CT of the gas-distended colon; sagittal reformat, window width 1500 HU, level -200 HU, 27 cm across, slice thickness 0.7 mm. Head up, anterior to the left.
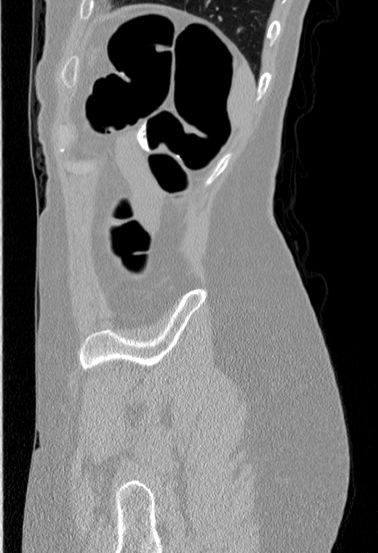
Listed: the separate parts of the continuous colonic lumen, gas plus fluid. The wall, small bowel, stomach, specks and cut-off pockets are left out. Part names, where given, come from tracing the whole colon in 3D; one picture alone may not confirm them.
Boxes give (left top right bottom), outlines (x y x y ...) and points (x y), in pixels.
Position: prone, as the fluid layers on the front side.
The plane lies 10 cm left of the midline. 5 separate pieces of colon lumen.
| Part | Place | Width | Content |
| --- | --- | --- | --- |
| left colic (splenic) flexure running into the transverse colon | outline (148 15 165 17 173 26 170 46 153 44 157 52 171 53 166 95 152 112 138 117 134 123 126 123 120 129 107 125 103 132 98 131 86 112 95 82 111 74 131 82 110 59 109 41 121 25) | 3.2 cm | gas only |
| transverse colon | (111 221 149 271) | 2.0 cm | no fluid |
| transverse colon | (115 201 131 217) | 0.9 cm | no fluid |
| descending colon | outline (191 24 206 26 231 57 225 101 230 130 213 157 198 169 187 166 164 141 146 150 137 138 143 123 162 112 176 118 185 134 208 137 186 121 175 105 176 40) | 3.9 cm | a little fluid, contrast-tagged, about 800 HU, up to 10 mm deep, fluid at (137 122 150 150) |
| descending colon | (149 155 186 191) | 1.9 cm | filled with gas |